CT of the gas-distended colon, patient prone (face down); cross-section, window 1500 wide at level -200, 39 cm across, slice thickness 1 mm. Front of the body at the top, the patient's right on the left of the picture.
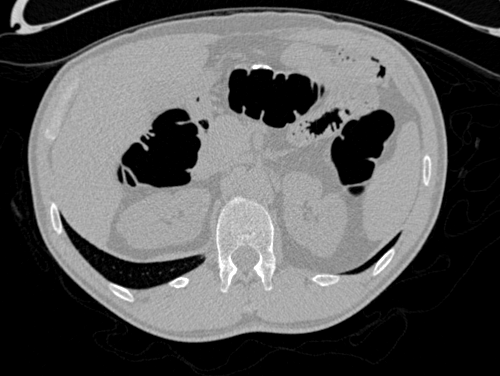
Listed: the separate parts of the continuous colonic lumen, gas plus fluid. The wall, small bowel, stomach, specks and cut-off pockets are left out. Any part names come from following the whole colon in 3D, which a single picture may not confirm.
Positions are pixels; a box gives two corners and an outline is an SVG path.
The slice lies about 12 cm above the iliac crests. Colon lumen: 3 pieces.
| Part | Side | Place | Width | Content |
| --- | --- | --- | --- | --- |
| right colic (hepatic) flexure | on the patient's right | outline M173 109L183 110L188 116V119L174 123L193 124L199 140L194 164L184 169L189 180L166 186L139 181L122 158L135 143L148 151L149 146L141 137L147 140L149 136L154 137L156 134L150 131L154 121Z | 3.6 cm | no fluid |
| transverse colon | near the midline | x1=229 y1=65 x2=316 y2=127 | 2.9 cm | a little fluid, tagged (610 HU), up to 5 mm deep, fluid at x1=250 y1=65 x2=270 y2=70 |
| descending colon | on the patient's left | outline M378 110L391 116L393 128L382 142L379 155L365 158L373 163L370 176L359 182L344 184L332 158V144L337 137L341 140L345 138L342 131L348 122L358 121Z | 2.9 cm | gas-filled, no fluid |
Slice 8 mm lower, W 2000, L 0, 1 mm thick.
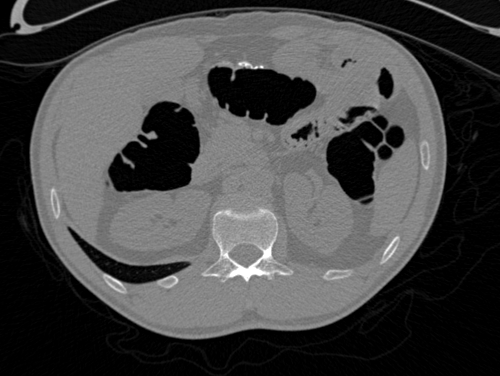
The open lumen of the colon shows in 6 places.
| Part | Side | Place | Width | Content |
| --- | --- | --- | --- | --- |
| right colic (hepatic) flexure | on the patient's right | x1=109 y1=102 x2=199 y2=190 | 3.7 cm | gas-filled, no fluid |
| transverse colon | near the midline | x1=208 y1=62 x2=315 y2=124 | 3.6 cm | 5% of it is fluid, tagged (270 HU), up to 7 mm deep, fluid at x1=217 y1=62 x2=265 y2=70 |
| descending colon | on the patient's left | outline M364 122L374 126L382 137L375 146L360 138L373 153L370 176L373 191L352 198L328 170L327 148L333 138L351 132Z | 3.4 cm | gas only |
| descending colon | on the patient's left | x1=373 y1=116 x2=387 y2=128 | 0.7 cm | gas-filled, no fluid |
| descending colon | on the patient's left | x1=378 y1=145 x2=391 y2=158 | 0.9 cm | gas only |
| descending colon | on the patient's left | x1=386 y1=126 x2=403 y2=146 | 1.3 cm | gas-filled, no fluid |
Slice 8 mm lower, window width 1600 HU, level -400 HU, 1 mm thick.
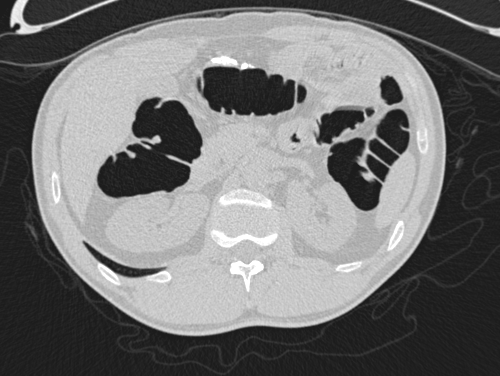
7 separate pieces of colon lumen.
| Part | Side | Place | Width | Content |
| --- | --- | --- | --- | --- |
| transverse colon running into the right colic (hepatic) flexure | on the patient's right | outline M154 98L159 99L154 109L168 101L179 102L200 136L199 154L191 162L164 154L187 166L188 178L170 191L109 195L98 183L99 171L108 158L114 163L117 154L124 152L133 159L136 153L127 148L129 145L151 150L143 142L155 145L162 141L158 134L139 137L133 131L139 107Z | 3.2 cm | gas-filled, no fluid |
| transverse colon | across the midline | x1=203 y1=56 x2=294 y2=114 | 3.7 cm | 10% of it is fluid, contrast-tagged, about 580 HU, up to 13 mm deep, fluid at x1=208 y1=56 x2=254 y2=71 |
| transverse colon | on the patient's left | x1=298 y1=85 x2=305 y2=101 | 0.6 cm | filled with gas |
| descending colon | on the patient's left | outline M355 138L364 141L360 155H356L354 160L365 169L360 170L359 174L367 182L376 180L381 185L378 201L370 209L358 207L341 183L330 174L328 168V158L333 154L331 148Z | 2.2 cm | filled with gas |
| descending colon | on the patient's left | outline M368 155H370L388 168L383 180L377 176L369 167L367 163Z | 1.1 cm | gas only |
| descending colon | on the patient's left | outline M375 139L397 156L390 164L370 149V142Z | 1.0 cm | filled with gas |
| descending colon | on the patient's left | x1=377 y1=110 x2=408 y2=153 | 1.7 cm | gas-filled, no fluid |